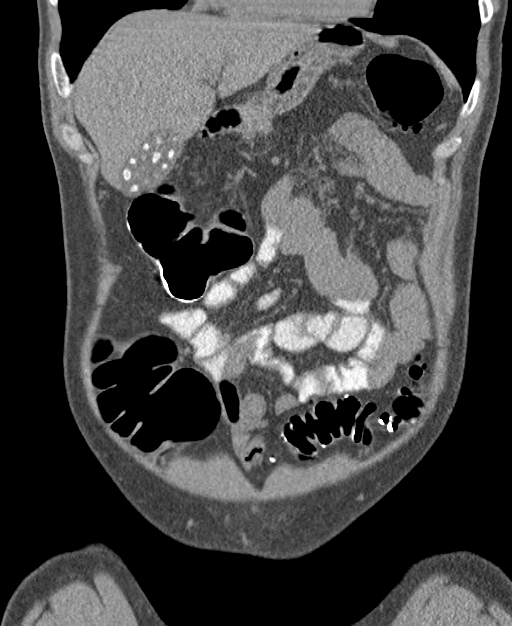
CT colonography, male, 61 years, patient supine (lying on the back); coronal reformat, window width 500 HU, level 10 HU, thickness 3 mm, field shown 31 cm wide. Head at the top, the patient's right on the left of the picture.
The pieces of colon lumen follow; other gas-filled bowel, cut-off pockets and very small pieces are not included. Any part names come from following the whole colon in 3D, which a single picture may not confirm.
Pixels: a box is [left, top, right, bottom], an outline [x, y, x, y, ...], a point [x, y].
9 separate pieces of colon lumen.
Cecum, on the patient's right, at outline [148, 339, 167, 340, 174, 354, 169, 361, 155, 362, 146, 368, 149, 373, 170, 368, 146, 391, 146, 396, 155, 395, 180, 370, 193, 370, 209, 383, 218, 414, 201, 437, 163, 438, 156, 447, 143, 448, 133, 442, 145, 423, 143, 419, 136, 420, 125, 435, 113, 424, 127, 414, 127, 407, 111, 420, 103, 414, 99, 396, 120, 383, 99, 386, 94, 373, 106, 363, 122, 360, 134, 345]: 3.6 cm wide, gas only. Upper cecum or lowest ascending colon, on the patient's right, at [95, 344, 109, 357]: 0.6 cm wide, no fluid. Transverse colon running into the right colic (hepatic) flexure, on the patient's right, at [129, 195, 186, 255]: 2.8 cm wide, no fluid. Transverse colon near the right colic (hepatic) flexure, on the patient's right, at outline [193, 230, 199, 233, 198, 246, 209, 243, 212, 231, 216, 230, 228, 236, 247, 238, 250, 253, 244, 262, 208, 273, 200, 295, 182, 298, 170, 290, 162, 258, 171, 246]: 2.8 cm wide, gas, with bright residue at its wall. Transverse colon, near the midline, at [223, 213, 242, 227]: 0.7 cm wide, filled with gas. Sigmoid colon, on the patient's left, at outline [292, 418, 298, 418, 307, 428, 308, 432, 311, 434, 309, 435, 308, 433, 304, 432, 301, 436, 305, 442, 310, 444, 313, 448, 310, 448, 308, 452, 303, 452, 299, 446, 296, 443, 291, 442, 286, 435, 286, 431, 291, 431, 295, 434, 298, 433, 291, 420]: 0.6 cm wide, no fluid. Sigmoid colon, on the patient's left, at outline [349, 398, 356, 401, 358, 407, 352, 416, 348, 433, 345, 432, 343, 423, 339, 422, 337, 424, 338, 435, 335, 435, 332, 430, 328, 430, 326, 433, 329, 440, 323, 443, 318, 433, 310, 427, 306, 416, 310, 416, 312, 421, 320, 421, 317, 414, 317, 406, 320, 403, 331, 405, 336, 413, 339, 401, 344, 403, 345, 400]: 1.1 cm wide, no fluid. Left colic (splenic) flexure, on the patient's left, at [368, 55, 441, 128]: 3.3 cm wide, no fluid. Sigmoid colon, on the patient's left, at [396, 398, 415, 415]: 0.9 cm wide, filled with gas.